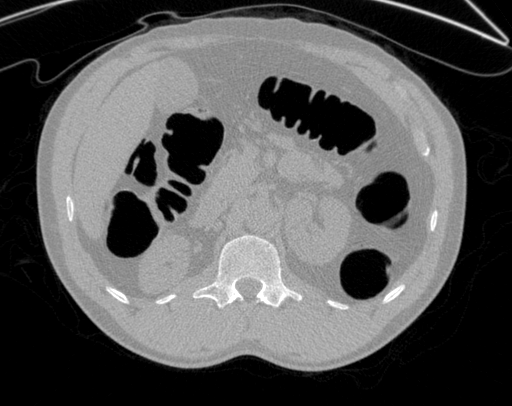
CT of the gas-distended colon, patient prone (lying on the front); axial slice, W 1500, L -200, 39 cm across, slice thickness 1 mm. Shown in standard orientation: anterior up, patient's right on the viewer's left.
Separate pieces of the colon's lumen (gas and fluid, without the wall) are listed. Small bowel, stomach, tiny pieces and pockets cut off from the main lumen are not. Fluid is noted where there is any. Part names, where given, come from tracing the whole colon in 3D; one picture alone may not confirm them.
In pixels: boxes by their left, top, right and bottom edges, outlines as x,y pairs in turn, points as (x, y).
Level: about 12 cm above the top of the iliac crests. 7 separate pieces of colon lumen.
1. Ascending colon near the hepatic flexure, on the patient's right: (l=107, t=192, r=157, b=256); 3.4 cm wide.
2. Hepatic flexure, on the patient's right: outline (162,188,174,193,185,201,185,207,181,211,178,211,169,204,167,205,172,216,172,219,170,220,165,217,158,206,157,198,160,196,159,192); 1.1 cm wide.
3. Transverse colon near the hepatic flexure, on the patient's right: (l=162, t=114, r=222, b=183); 3.4 cm wide.
4. Hepatic flexure, on the patient's right: (l=169, t=181, r=190, b=194); 0.6 cm wide.
5. Transverse colon, on the patient's left: outline (271,77,275,78,273,93,286,79,310,88,309,103,319,91,324,92,324,100,334,96,340,103,347,102,372,119,374,133,343,154,336,145,330,149,322,147,321,133,310,137,309,128,301,133,298,131,300,118,287,126,284,115,277,120,269,107,260,105,261,86); 3.3 cm wide.
6. Descending colon, on the patient's left: (l=341, t=250, r=389, b=298); 3.3 cm wide.
7. Transverse colon, on the patient's left: (l=356, t=172, r=408, b=222); 2.9 cm wide.
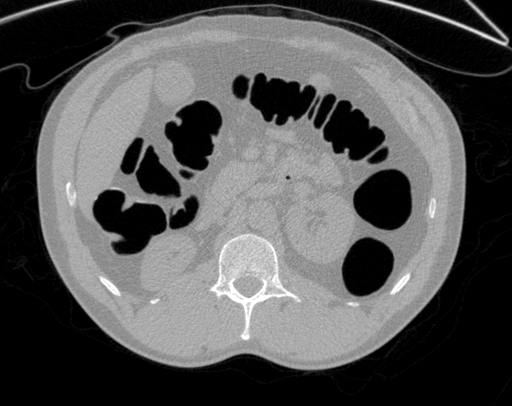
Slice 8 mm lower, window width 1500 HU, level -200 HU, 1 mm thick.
9 separate pieces of colon lumen.
1. Ascending colon near the hepatic flexure, on the patient's right: outline (105,191,118,191,123,194,121,212,134,204,158,206,164,214,164,229,150,234,140,250,130,253,118,252,114,244,125,241,125,238,118,232,105,229,94,214,94,205); 2.6 cm wide.
2. Transverse colon, on the patient's right: (l=166, t=101, r=220, b=169); 2.8 cm wide.
3. Transverse colon, near the midline: (l=233, t=76, r=247, b=97); 1.0 cm wide.
4. Transverse colon, near the midline: outline (258,74,263,74,267,83,272,79,279,79,285,83,296,82,300,93,305,87,312,87,314,95,306,110,295,119,291,114,288,115,281,124,276,123,277,113,274,113,270,120,266,120,261,110,251,102,252,87); 2.5 cm wide.
5. Transverse colon, on the patient's left: outline (328,95,333,95,334,101,325,115,323,121,318,127,316,127,314,122,315,119,322,101); 0.8 cm wide.
6. Transverse colon, on the patient's left: outline (341,101,349,102,350,112,356,109,361,112,367,119,368,128,376,127,384,136,379,144,357,159,350,157,350,149,346,146,342,151,336,152,332,141,326,139,324,135,324,128); 2.7 cm wide.
7. Descending colon, on the patient's left: (l=343, t=238, r=392, b=295); 3.4 cm wide.
8. Transverse colon, on the patient's left: (l=354, t=170, r=410, b=229); 4.0 cm wide.
9. Transverse colon, on the patient's left: (l=369, t=149, r=386, b=162); 0.7 cm wide.
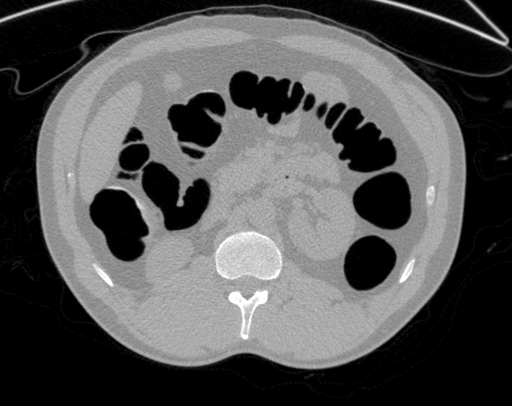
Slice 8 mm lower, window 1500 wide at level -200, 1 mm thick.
The open lumen of the colon shows in 9 places.
1. Ascending colon near the hepatic flexure, on the patient's right: (l=90, t=190, r=147, b=260); 3.2 cm wide; gas-filled; some tagged residue lies along the wall.
2. Transverse colon, on the patient's right: (l=169, t=93, r=224, b=146); 2.5 cm wide.
3. Transverse colon, on the patient's right: (l=183, t=148, r=202, b=157); 0.5 cm wide.
4. Transverse colon, near the midline: outline (239,72,255,75,257,84,266,77,276,82,288,80,286,91,288,98,291,97,297,82,301,85,303,93,291,111,282,111,278,120,272,123,268,120,267,112,260,116,254,106,246,108,233,101,230,83,234,75); 2.4 cm wide.
5. Transverse colon, on the patient's left: (l=304, t=95, r=313, b=109); 0.6 cm wide.
6. Transverse colon, on the patient's left: (l=326, t=104, r=344, b=127); 0.8 cm wide.
7. Transverse colon, on the patient's left: outline (353,108,357,109,362,117,355,130,372,123,379,130,379,141,390,140,395,152,392,163,378,169,361,171,350,168,350,158,340,158,344,145,334,139,333,132,345,114); 2.6 cm wide.
8. Descending colon, on the patient's left: (l=344, t=236, r=395, b=289); 3.4 cm wide.
9. Transverse colon, on the patient's left: (l=354, t=173, r=409, b=228); 3.8 cm wide.